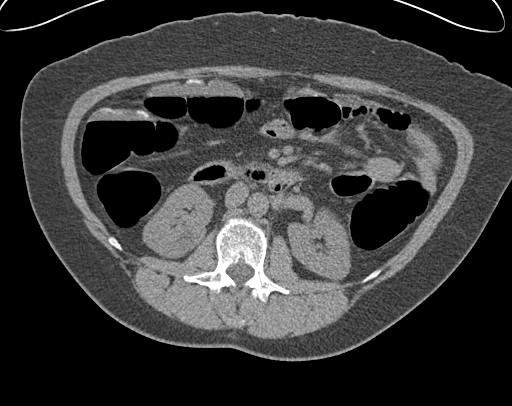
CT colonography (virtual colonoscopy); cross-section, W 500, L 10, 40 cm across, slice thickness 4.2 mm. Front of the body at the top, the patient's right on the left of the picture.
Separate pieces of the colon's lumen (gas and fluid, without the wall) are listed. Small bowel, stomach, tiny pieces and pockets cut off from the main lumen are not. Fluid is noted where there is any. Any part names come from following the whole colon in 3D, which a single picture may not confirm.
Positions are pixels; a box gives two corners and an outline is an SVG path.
The fluid lies against the anterior wall of the bowel, so the patient is prone.
Height: about 8 cm above the iliac crests. 6 separate pieces of colon lumen.
1. Transverse colon, on the patient's right: x1=83 y1=107 x2=153 y2=172; 3.3 cm wide; fluid fills about 25%, untagged (40 HU), up to 13 mm deep, fluid at x1=88 y1=107 x2=152 y2=123.
2. Ascending colon near the right colic (hepatic) flexure, on the patient's right: x1=98 y1=172 x2=159 y2=225; 2.8 cm wide.
3. Transverse colon, on the patient's right: x1=147 y1=78 x2=242 y2=124; 3.4 cm wide; about 45% fluid, untagged (40 HU), up to 18 mm deep, fluid at x1=148 y1=78 x2=241 y2=100.
4. Transverse colon, on the patient's right: x1=157 y1=124 x2=174 y2=148; 1.2 cm wide.
5. Transverse colon, on the patient's left: x1=291 y1=88 x2=339 y2=127; 2.4 cm wide; 15% of it is fluid, untagged (40 HU), up to 9 mm deep, fluid at x1=294 y1=88 x2=320 y2=98.
6. Descending colon, on the patient's left: outline M403 181L414 183L424 194V208L379 245L367 248L358 244L352 235L356 207L377 190L390 193L391 187H394L401 191L403 188L399 183Z; 3.6 cm wide.